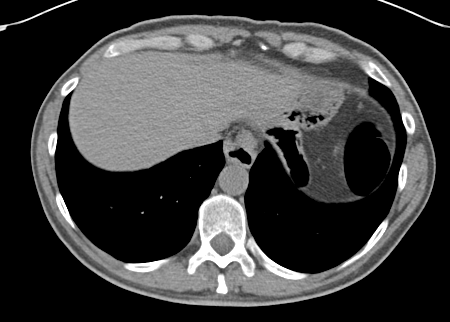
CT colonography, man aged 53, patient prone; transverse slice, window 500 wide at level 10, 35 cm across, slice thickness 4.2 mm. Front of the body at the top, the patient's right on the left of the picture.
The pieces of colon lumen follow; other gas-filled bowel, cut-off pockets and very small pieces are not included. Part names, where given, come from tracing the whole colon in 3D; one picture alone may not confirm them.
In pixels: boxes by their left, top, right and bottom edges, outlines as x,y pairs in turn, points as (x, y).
Height: about 21 cm above the iliac crests. One piece of colon lumen.
1. Splenic flexure, on the patient's left: (l=345, t=127, r=388, b=194); 3.2 cm wide; gas-filled, no fluid.
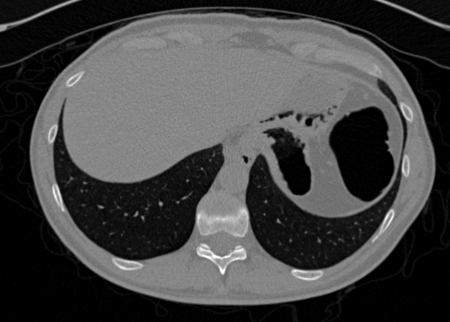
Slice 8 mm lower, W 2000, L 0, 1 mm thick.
One piece of colon lumen.
1. Splenic flexure, on the patient's left: (l=330, t=107, r=393, b=200); 4.1 cm wide; gas only.
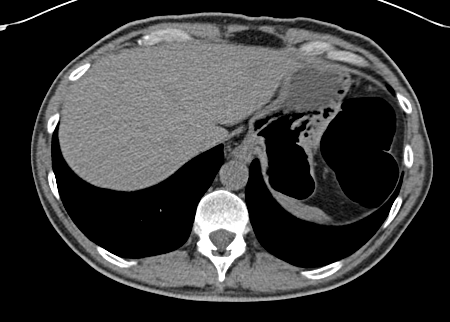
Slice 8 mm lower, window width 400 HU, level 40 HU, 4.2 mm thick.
The open lumen of the colon shows in one place.
1. Splenic flexure, on the patient's left: (l=321, t=99, r=396, b=200); 4.4 cm wide; gas-filled, no fluid.